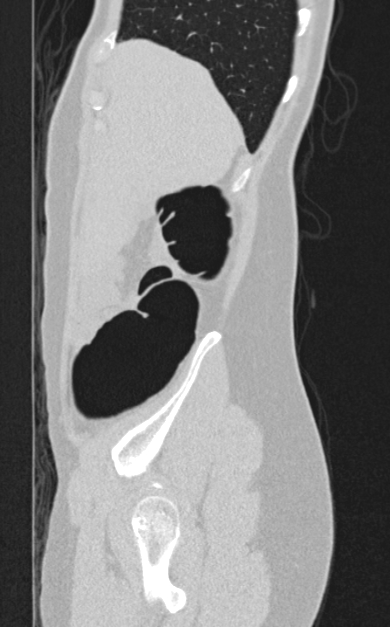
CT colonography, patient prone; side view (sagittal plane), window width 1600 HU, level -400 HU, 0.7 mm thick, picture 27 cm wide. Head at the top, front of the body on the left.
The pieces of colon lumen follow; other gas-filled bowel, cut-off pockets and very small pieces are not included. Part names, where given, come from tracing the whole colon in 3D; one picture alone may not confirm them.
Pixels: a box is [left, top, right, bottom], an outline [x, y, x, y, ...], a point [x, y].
The plane lies 11 cm right of the midline. The open lumen of the colon shows in 2 places.
1. Ascending colon: outline [169, 281, 184, 282, 196, 297, 194, 338, 189, 349, 161, 389, 115, 414, 88, 417, 77, 406, 73, 389, 73, 367, 78, 354, 105, 323, 122, 312, 135, 311, 143, 318, 148, 317, 147, 311, 138, 308, 141, 299, 156, 285]; 5.7 cm wide; no fluid.
2. Right colic (hepatic) flexure running into the ascending colon: [157, 186, 230, 277]; 3.8 cm wide; gas only.